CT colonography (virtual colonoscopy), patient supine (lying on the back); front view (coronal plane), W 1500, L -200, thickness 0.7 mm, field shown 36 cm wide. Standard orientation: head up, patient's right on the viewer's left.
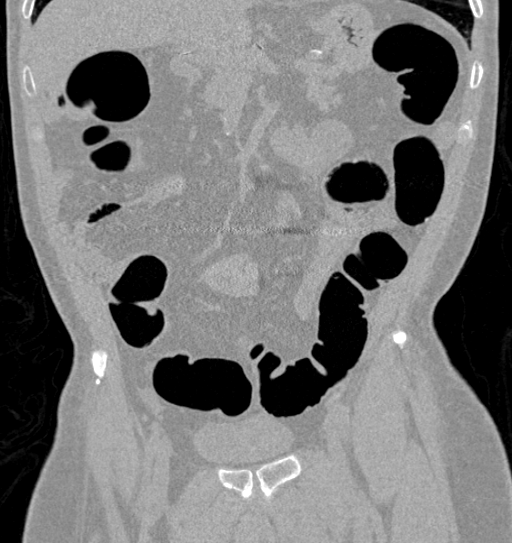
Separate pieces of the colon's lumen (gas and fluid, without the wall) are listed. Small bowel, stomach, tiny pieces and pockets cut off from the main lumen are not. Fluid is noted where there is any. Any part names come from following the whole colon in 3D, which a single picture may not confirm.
Boxes give (left top right bottom), outlines (x y x y ...) and points (x y), in pixels.
10 separate pieces of colon lumen.
Right colic (hepatic) flexure, on the patient's right, at (67 52 149 120): 4.2 cm wide. Upper cecum or lowest ascending colon, on the patient's right, at (84 126 107 144): 1.1 cm wide. Cecum, on the patient's right, at (92 141 129 170): 1.9 cm wide. Sigmoid colon, on the patient's right, at outline (142 256 158 259 166 275 158 295 131 303 141 307 147 315 154 316 158 310 162 315 163 323 159 332 138 347 124 339 109 304 118 305 122 302 112 289 130 264): 2.9 cm wide. Sigmoid colon, on the patient's right, at (153 355 251 415): 3.5 cm wide. Sigmoid colon near the descending colon, on the patient's left, at outline (335 273 340 273 362 296 362 303 357 306 366 321 366 337 360 354 318 402 295 414 268 412 261 403 258 367 267 353 279 359 268 375 271 380 305 358 320 375 328 374 312 350 316 343 324 345 318 336 320 301): 3.3 cm wide. Transverse colon, on the patient's left, at (327 162 387 208): 3.2 cm wide, a trace of fluid. Descending colon near the sigmoid colon, on the patient's left, at outline (375 232 388 234 404 251 406 262 397 275 388 278 376 277 375 281 378 285 366 288 346 272 344 263 350 255 360 260 362 239): 2.9 cm wide. Descending colon running into the splenic flexure, on the patient's left, at outline (407 24 432 31 446 40 456 59 454 87 430 124 412 119 402 109 402 101 409 100 411 95 404 92 406 88 398 77 414 68 387 70 373 56 374 44 385 30): 3.1 cm wide. Descending colon, on the patient's left, at (394 137 443 225): 3.5 cm wide.